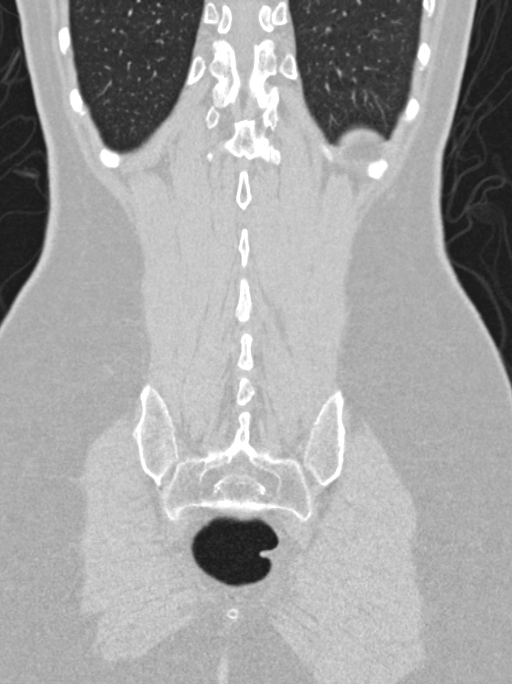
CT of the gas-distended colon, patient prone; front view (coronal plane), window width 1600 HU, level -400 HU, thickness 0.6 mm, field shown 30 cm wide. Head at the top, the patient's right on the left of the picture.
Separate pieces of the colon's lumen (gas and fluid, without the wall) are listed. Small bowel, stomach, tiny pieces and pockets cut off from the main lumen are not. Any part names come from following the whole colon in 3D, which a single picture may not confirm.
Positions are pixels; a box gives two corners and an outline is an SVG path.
Colon lumen: one piece.
1. Rectum, near the midline: x1=193 y1=520 x2=277 y2=583; 3.4 cm wide; no fluid.